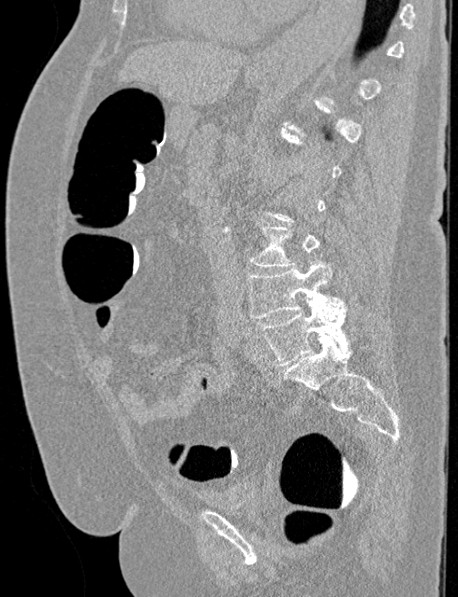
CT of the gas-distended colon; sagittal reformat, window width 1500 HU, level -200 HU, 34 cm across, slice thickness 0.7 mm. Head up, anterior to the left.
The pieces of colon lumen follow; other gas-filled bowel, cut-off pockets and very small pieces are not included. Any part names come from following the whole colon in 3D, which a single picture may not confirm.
Pixels: a box is [left, top, right, bottom], an outline [x, y, x, y, ...], a point [x, y].
Patient supine (face up): fluid settles along the back wall.
The plane lies 2 cm left of the midline. The open lumen of the colon shows in 6 places.
1. Loop of colon: [63, 234, 132, 302]; 4.7 cm wide; gas, with bright residue at its wall.
2. Loop of colon: [68, 88, 163, 226]; 4.8 cm wide; about 5% fluid, tagged (1020 HU), fluid at [127, 164, 144, 213].
3. Loop of colon: [169, 445, 182, 462]; 0.7 cm wide; gas-filled, no fluid.
4. Loop of colon: [180, 445, 237, 481]; 2.5 cm wide; 10% of it is fluid, tagged bright, near 940 HU, up to 7 mm deep, fluid at [229, 449, 237, 472].
5. Loop of colon: [280, 433, 357, 508]; 4.7 cm wide; about 15% fluid, tagged (820 HU), up to 14 mm deep, fluid at [339, 458, 357, 507].
6. Loop of colon: [285, 511, 331, 542]; 2.1 cm wide; gas only.